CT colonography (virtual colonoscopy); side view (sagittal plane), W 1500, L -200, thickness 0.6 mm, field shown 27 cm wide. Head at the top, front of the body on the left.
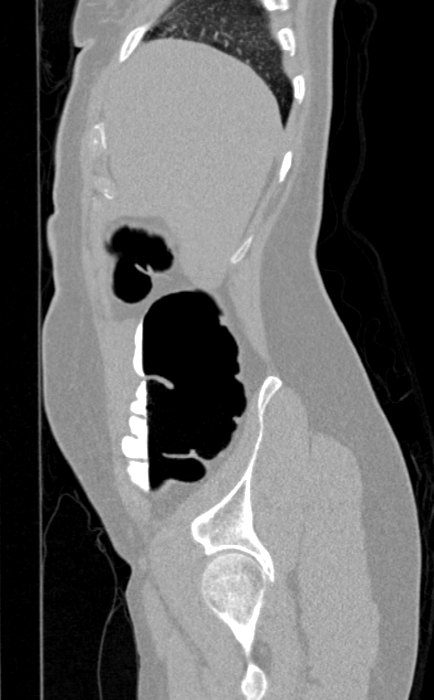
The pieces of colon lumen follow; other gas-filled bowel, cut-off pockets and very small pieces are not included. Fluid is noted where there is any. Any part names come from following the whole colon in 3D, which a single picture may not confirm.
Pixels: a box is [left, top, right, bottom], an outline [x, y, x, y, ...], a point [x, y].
Patient prone (face down): fluid settles along the front wall.
The plane lies 10 cm right of the midline. Colon lumen: 2 pieces.
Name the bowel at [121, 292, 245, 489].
Stretch from the ascending colon to the cecum, 5.1 cm wide, 15% of it is fluid, tagged (960 HU), up to 19 mm deep, fluid at [133, 320, 145, 374] and [121, 381, 150, 489].
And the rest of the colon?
Transverse colon running into the right colic (hepatic) flexure, outline [123, 228, 145, 233, 150, 238, 160, 238, 172, 257, 170, 264, 164, 269, 154, 269, 148, 263, 145, 269, 138, 263, 133, 264, 140, 273, 149, 276, 151, 286, 143, 297, 131, 302, 119, 297, 114, 287, 119, 253, 111, 249, 112, 239], 2.0 cm wide.